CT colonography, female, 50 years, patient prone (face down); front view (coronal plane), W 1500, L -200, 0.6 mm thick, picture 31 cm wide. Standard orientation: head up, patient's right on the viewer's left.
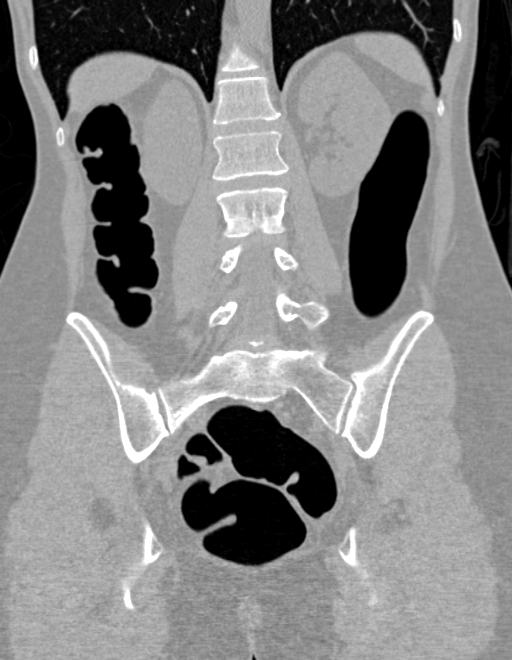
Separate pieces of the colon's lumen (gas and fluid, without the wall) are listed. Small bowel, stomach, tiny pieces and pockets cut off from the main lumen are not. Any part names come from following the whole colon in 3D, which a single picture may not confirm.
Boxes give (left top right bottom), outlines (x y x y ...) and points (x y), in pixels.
The open lumen of the colon shows in 4 places.
1. Hepatic flexure running into the ascending colon, on the patient's right: outline (111 104 126 118 129 144 136 148 137 172 147 198 146 212 138 221 150 229 153 249 149 257 157 269 156 281 150 288 131 285 126 289 150 299 148 316 135 326 122 321 97 273 99 259 111 261 115 267 121 265 116 253 105 256 99 252 94 236 96 226 112 224 94 215 94 198 97 190 111 190 113 185 104 180 93 183 83 160 99 158 103 149 97 147 92 151 84 144 81 152 76 143 88 114 98 106); 2.6 cm wide; gas-filled, no fluid.
2. Rectum near the sigmoid colon, near the midline: (182 480 305 563); 3.7 cm wide; gas only.
3. Sigmoid colon, near the midline: outline (233 406 258 413 267 411 280 426 319 452 335 484 335 499 328 510 313 517 289 493 287 488 299 481 297 470 280 485 265 477 239 473 232 456 208 430 215 414); 3.6 cm wide; no fluid.
4. Descending colon, on the patient's left: outline (404 112 417 114 426 126 425 176 405 237 405 270 400 288 381 312 366 314 355 302 350 276 352 226 361 184 393 122); 3.5 cm wide; gas-filled, no fluid.